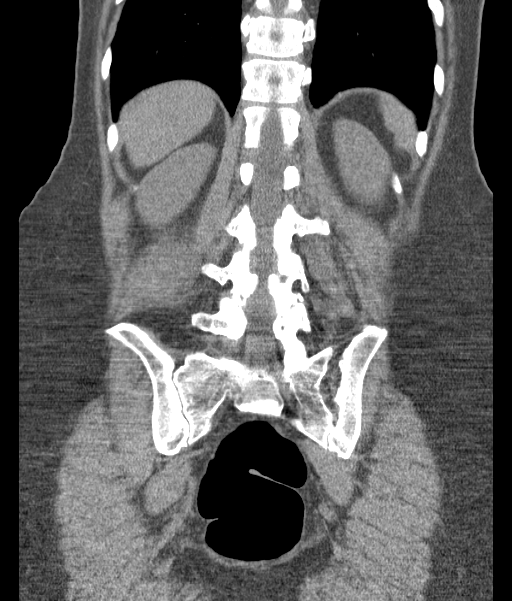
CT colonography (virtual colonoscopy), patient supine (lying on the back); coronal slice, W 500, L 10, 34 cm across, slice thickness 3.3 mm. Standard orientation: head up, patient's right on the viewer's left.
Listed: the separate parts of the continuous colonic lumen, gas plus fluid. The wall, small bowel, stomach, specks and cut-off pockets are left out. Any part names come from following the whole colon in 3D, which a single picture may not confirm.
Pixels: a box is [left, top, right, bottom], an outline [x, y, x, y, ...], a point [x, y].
The open lumen of the colon shows in one place.
1. Rectum near the sigmoid colon, near the midline: [199, 424, 304, 559]; 5.2 cm wide; filled with gas.